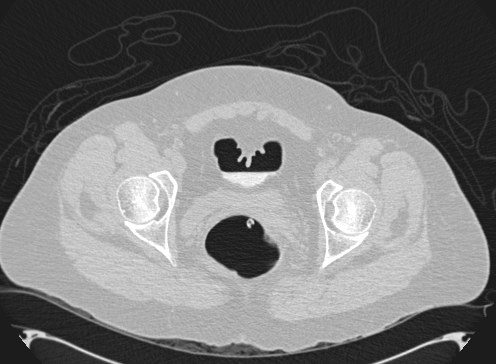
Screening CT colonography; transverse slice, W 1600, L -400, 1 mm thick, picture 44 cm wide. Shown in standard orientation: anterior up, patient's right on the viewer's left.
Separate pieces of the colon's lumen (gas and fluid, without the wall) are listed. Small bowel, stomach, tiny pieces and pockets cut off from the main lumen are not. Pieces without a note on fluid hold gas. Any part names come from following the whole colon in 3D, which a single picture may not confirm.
Boxes give (left top right bottom), outlines (x y x y ...) and points (x y), in pixels.
Patient supine (lying on the back): fluid settles along the back wall.
Height: about 14 cm below the iliac crests. 2 separate pieces of colon lumen.
1. Rectum, near the midline: (206 216 278 277); 3.9 cm wide.
2. Sigmoid colon, near the midline: outline (225 139 235 142 235 147 240 150 236 161 239 163 244 157 246 168 251 165 256 151 262 155 266 152 264 147 266 143 276 142 280 147 280 164 276 173 252 186 243 186 228 180 223 176 215 154 216 142); 2.1 cm wide; fluid fills about 30%, tagged bright, near 270 HU, up to 15 mm deep, fluid at (222 170 276 186).